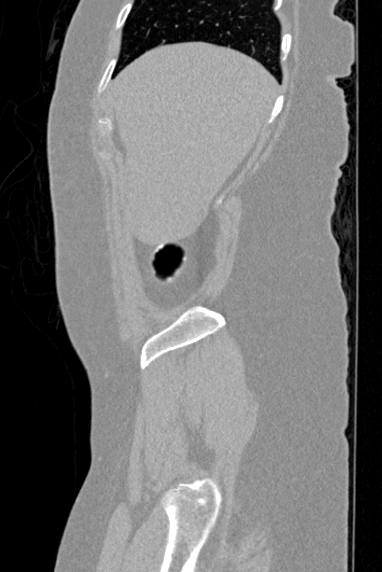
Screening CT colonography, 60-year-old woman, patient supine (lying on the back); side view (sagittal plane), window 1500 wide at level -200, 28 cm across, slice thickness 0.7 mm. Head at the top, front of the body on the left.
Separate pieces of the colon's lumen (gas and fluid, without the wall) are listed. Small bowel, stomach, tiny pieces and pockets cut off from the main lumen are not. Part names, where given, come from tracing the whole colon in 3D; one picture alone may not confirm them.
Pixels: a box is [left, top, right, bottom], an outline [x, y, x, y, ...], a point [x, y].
The plane lies 12 cm right of the midline. Colon lumen: one piece.
1. Cecum-ascending junction: [153, 245, 182, 277]; 1.7 cm wide; gas, with bright residue at its wall.